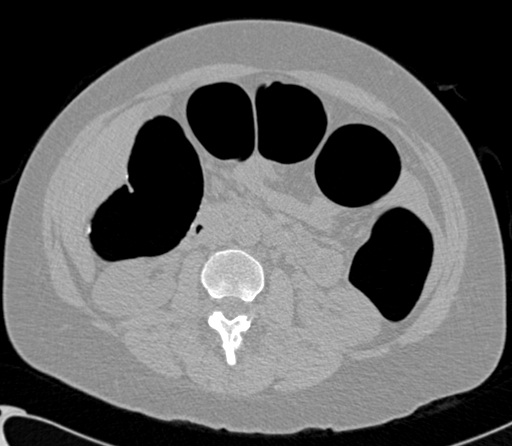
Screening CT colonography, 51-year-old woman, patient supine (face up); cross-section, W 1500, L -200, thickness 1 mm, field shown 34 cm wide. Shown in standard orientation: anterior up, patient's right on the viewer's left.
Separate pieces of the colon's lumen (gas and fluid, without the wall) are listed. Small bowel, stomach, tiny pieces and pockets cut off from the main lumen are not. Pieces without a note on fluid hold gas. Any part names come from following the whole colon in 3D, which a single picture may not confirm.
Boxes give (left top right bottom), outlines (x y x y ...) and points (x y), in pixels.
Height: about 8 cm above the iliac crests. The open lumen of the colon shows in 5 places.
| Part | Side | Place | Width |
| --- | --- | --- | --- |
| colonic loop | on the patient's right | outline (158 116 174 120 196 153 202 176 198 208 184 235 167 251 105 259 91 242 92 220 115 191 125 185 129 193 134 192 128 172 132 149 139 130) | 4.8 cm |
| colonic loop | near the midline | (187 83 253 159) | 4.2 cm |
| colonic loop | on the patient's left | (256 82 326 163) | 4.5 cm |
| colonic loop | on the patient's left | (315 124 400 206) | 5.2 cm |
| colonic loop | on the patient's left | (349 208 432 320) | 4.7 cm |